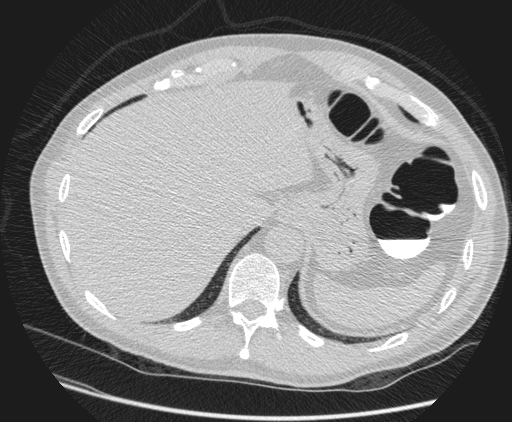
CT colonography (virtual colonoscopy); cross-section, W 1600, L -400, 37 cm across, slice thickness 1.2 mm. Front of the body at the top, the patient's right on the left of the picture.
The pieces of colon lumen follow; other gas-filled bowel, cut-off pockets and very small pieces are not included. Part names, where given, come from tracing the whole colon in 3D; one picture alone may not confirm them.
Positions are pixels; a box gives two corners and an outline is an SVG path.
Patient supine (face up): fluid settles along the back wall.
Level: about 18 cm above the top of the iliac crests. The open lumen of the colon shows in 6 places.
Transverse colon, on the patient's left, at x1=329 y1=94 x2=369 y2=135: 2.3 cm wide, gas-filled, no fluid. Transverse colon, on the patient's left, at x1=352 y1=119 x2=377 y2=140: 0.6 cm wide, filled with gas. Transverse colon, on the patient's left, at x1=366 y1=130 x2=381 y2=142: 0.5 cm wide, no fluid. Descending colon running into the splenic flexure, on the patient's left, at x1=370 y1=204 x2=429 y2=258: 3.1 cm wide, about 35% fluid, tagged (1180 HU), up to 16 mm deep, fluid at x1=379 y1=237 x2=428 y2=258. Splenic flexure, on the patient's left, at x1=383 y1=158 x2=456 y2=219: 3.6 cm wide, 5% of it is fluid, tagged (940 HU), fluid at x1=427 y1=202 x2=454 y2=219. Splenic flexure, on the patient's left, at x1=423 y1=147 x2=448 y2=159: 0.7 cm wide, filled with gas.
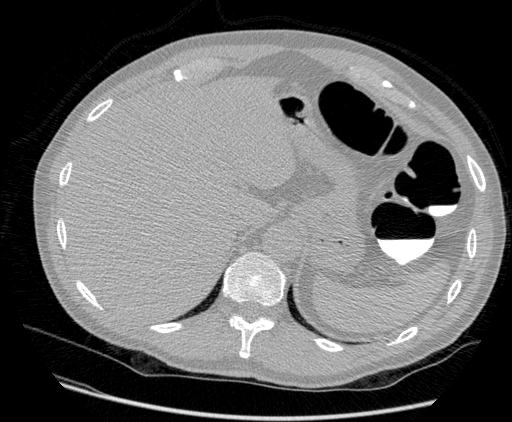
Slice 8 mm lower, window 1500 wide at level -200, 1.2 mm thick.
The open lumen of the colon shows in 4 places.
Transverse colon, on the patient's left, at outline M335 82L350 85L374 104L373 112L380 109L384 117L391 119L392 126L387 136L373 154L355 149L338 138L321 113L320 94L326 86Z: 3.4 cm wide, no fluid. Descending colon running into the splenic flexure, on the patient's left, at x1=372 y1=203 x2=434 y2=264: 3.5 cm wide, fluid fills about 35%, tagged bright, near 1150 HU, up to 21 mm deep, fluid at x1=378 y1=236 x2=432 y2=264. Transverse colon, on the patient's left, at outline M397 127L400 128L406 137L404 144L396 152L386 153L384 152V150Z: 1.1 cm wide, filled with gas. Splenic flexure, on the patient's left, at x1=395 y1=142 x2=459 y2=215: 2.8 cm wide, 10% of it is fluid, tagged (1200 HU), up to 9 mm deep, fluid at x1=429 y1=203 x2=456 y2=215.
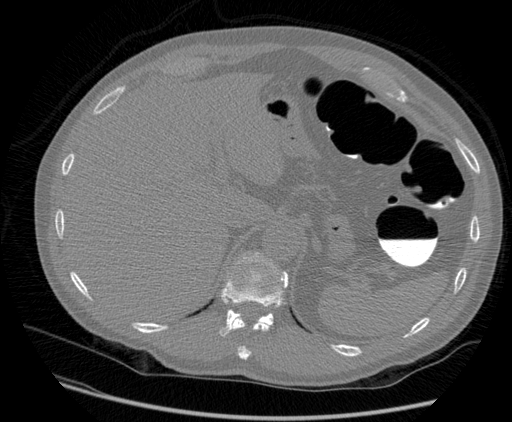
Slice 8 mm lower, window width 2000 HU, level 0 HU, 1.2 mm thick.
4 separate pieces of colon lumen.
Transverse colon, on the patient's left, at x1=306 y1=79 x2=320 y2=94: 0.8 cm wide, gas-filled, no fluid. Transverse colon, on the patient's left, at outline M337 81H347L353 83L365 91L370 92L373 96L368 91L364 95L363 101L365 104L378 103L394 115L393 118L394 123L399 118L402 117L414 128L415 140L404 156L396 162L389 164L383 162L372 163L363 159L362 154L359 152L344 153L335 145L331 138V136L335 131L329 126V123L327 121H323L319 118L317 112V104L321 95L326 88L329 85Z: 3.7 cm wide, gas-filled; some tagged residue lies along the wall. Descending colon near the splenic flexure, on the patient's left, at x1=376 y1=206 x2=437 y2=266: 3.7 cm wide, fluid fills about 45%, contrast-tagged, about 1200 HU, up to 22 mm deep, fluid at x1=380 y1=237 x2=436 y2=266. Transverse colon near the splenic flexure, on the patient's left, at outline M424 140L435 143L430 145L450 154L463 182L456 200L440 209L428 206L427 202L417 196L423 192L419 184L406 185L402 180L403 173H413L410 158L416 146Z: 3.0 cm wide, about 10% fluid, tagged bright, near 430 HU, up to 11 mm deep, fluid at x1=428 y1=194 x2=456 y2=209.